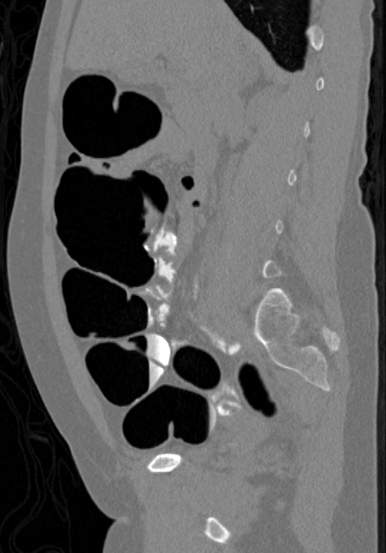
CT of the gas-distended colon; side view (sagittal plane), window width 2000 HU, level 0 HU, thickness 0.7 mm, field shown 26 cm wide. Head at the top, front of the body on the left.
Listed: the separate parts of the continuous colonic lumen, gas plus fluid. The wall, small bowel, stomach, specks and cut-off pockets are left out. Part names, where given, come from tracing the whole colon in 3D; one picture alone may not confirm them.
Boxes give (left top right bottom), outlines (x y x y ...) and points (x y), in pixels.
The fluid lies against the back wall of the bowel, so the patient is supine.
The plane lies 3 cm right of the midline. 7 separate pieces of colon lumen.
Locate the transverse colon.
Outline (73 268 118 285 125 291 127 302 132 296 140 297 154 313 163 313 164 320 156 320 150 327 127 335 97 336 96 332 77 335 69 321 62 286 63 278), 3.8 cm wide, about 5% fluid, tagged (490 HU), fluid at (145 305 164 327); transverse colon running into the right colic (hepatic) flexure, (63 75 160 157), 3.6 cm wide, gas-filled, no fluid; (86 334 170 404), 3.5 cm wide, 25% of it is fluid, contrast-tagged, about 870 HU, up to 18 mm deep, fluid at (144 334 170 388).
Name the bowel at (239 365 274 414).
Upper rectum or lowest sigmoid colon, 1.4 cm wide, filled with gas.
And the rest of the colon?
Cecum, (55 167 174 286), 5.6 cm wide, a little fluid, tagged bright, near 700 HU, up to 15 mm deep, fluid at (153 259 174 271).
Sigmoid colon, (123 386 216 447), 2.9 cm wide, fluid fills about 5%, tagged (220 HU), up to 7 mm deep, fluid at (206 405 216 440).
Sigmoid colon, (174 346 219 388), 2.2 cm wide, filled with gas.